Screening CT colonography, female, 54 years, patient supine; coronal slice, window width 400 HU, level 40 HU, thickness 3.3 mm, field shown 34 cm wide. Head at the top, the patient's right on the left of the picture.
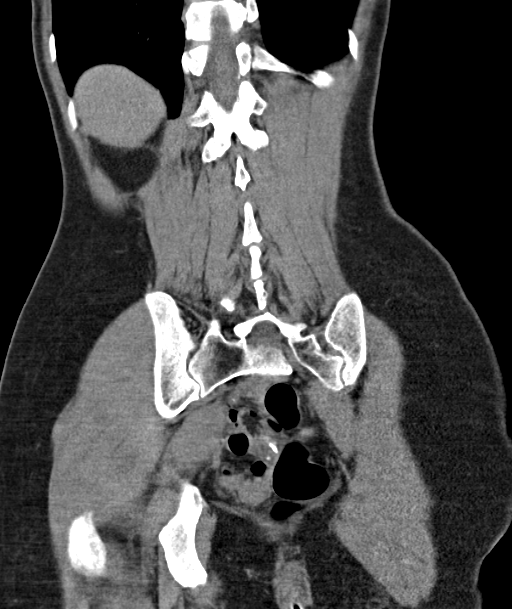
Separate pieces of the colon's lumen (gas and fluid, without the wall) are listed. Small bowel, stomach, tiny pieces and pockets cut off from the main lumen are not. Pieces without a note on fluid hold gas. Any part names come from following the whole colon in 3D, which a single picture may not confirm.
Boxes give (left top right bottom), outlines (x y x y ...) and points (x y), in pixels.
2 separate pieces of colon lumen.
Rectosigmoid region, near the midline, at (266 385 296 424): 1.8 cm wide. Rectum at (274 447 326 497): 2.5 cm wide.